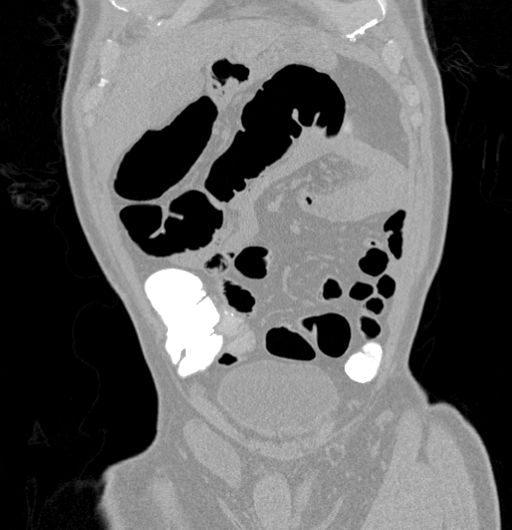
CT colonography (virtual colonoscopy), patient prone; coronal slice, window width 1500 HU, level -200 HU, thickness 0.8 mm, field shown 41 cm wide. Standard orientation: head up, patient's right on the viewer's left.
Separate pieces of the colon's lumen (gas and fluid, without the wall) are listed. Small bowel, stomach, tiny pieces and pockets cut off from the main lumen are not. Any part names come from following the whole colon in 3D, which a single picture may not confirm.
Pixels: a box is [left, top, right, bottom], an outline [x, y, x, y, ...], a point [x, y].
7 separate pieces of colon lumen.
Transverse colon, on the patient's right, at outline [203, 96, 212, 102, 217, 113, 208, 140, 184, 175, 158, 197, 136, 200, 121, 196, 115, 181, 126, 154, 146, 132, 169, 126]: 4.5 cm wide, gas only. Transverse colon, on the patient's right, at outline [190, 191, 203, 194, 217, 211, 221, 211, 221, 225, 213, 229, 210, 241, 197, 249, 187, 247, 164, 256, 144, 251, 130, 236, 120, 212, 130, 206, 159, 207, 159, 227, 148, 236, 154, 239, 166, 233, 165, 222, 169, 217, 184, 219, 183, 214, 171, 211, 170, 205]: 2.7 cm wide, gas only. Cecum, on the patient's right, at outline [167, 276, 197, 278, 204, 291, 202, 297, 207, 297, 204, 312, 208, 314, 211, 308, 222, 312, 214, 327, 222, 330, 220, 333, 226, 341, 223, 351, 203, 370, 184, 377, 177, 372, 178, 364, 172, 362, 165, 349, 167, 328, 147, 294, 149, 278]: 4.3 cm wide, filled with fluid, tagged bright, near 880 HU. Transverse colon, across the midline, at outline [289, 65, 311, 68, 334, 82, 344, 101, 338, 131, 327, 135, 327, 126, 317, 124, 319, 111, 310, 125, 303, 125, 294, 107, 290, 117, 300, 127, 298, 136, 290, 134, 291, 142, 279, 158, 265, 165, 255, 177, 244, 178, 243, 189, 233, 188, 228, 201, 219, 200, 205, 187, 213, 164, 228, 150, 237, 133, 246, 130, 241, 118, 245, 106, 259, 90, 264, 90, 265, 82]: 3.8 cm wide, filled with gas. Sigmoid colon, near the midline, at [266, 327, 314, 359]: 2.2 cm wide, no fluid. Sigmoid colon, on the patient's left, at outline [328, 313, 342, 316, 349, 327, 347, 346, 337, 356, 329, 355, 319, 347, 318, 328, 315, 322, 312, 323, 310, 329, 303, 323, 306, 318]: 2.5 cm wide, filled with gas. Sigmoid colon, on the patient's left, at [344, 342, 383, 382]: 2.3 cm wide, fluid-filled, almost no gas, tagged bright, near 1360 HU.